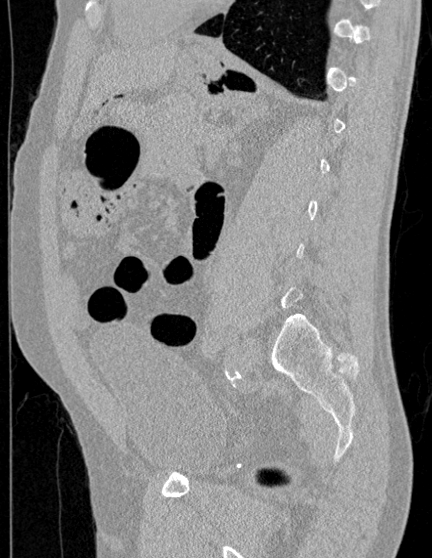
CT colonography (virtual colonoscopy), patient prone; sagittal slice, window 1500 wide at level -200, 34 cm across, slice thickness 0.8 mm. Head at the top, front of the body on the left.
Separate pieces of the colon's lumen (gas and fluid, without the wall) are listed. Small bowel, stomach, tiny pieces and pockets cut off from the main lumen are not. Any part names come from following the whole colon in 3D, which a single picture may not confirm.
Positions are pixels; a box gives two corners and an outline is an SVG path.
The plane lies 3 cm left of the midline. 5 separate pieces of colon lumen.
Transverse colon at x1=85 y1=127 x2=139 y2=188: 4.0 cm wide, gas only. Sigmoid colon at x1=88 y1=287 x2=125 y2=322: 2.5 cm wide, gas-filled, no fluid. Sigmoid colon at x1=114 y1=257 x2=147 y2=292: 2.3 cm wide, gas-filled, no fluid. Sigmoid colon at x1=151 y1=314 x2=195 y2=345: 2.3 cm wide, gas only. Rectum at x1=260 y1=470 x2=283 y2=484: 0.9 cm wide, gas only.